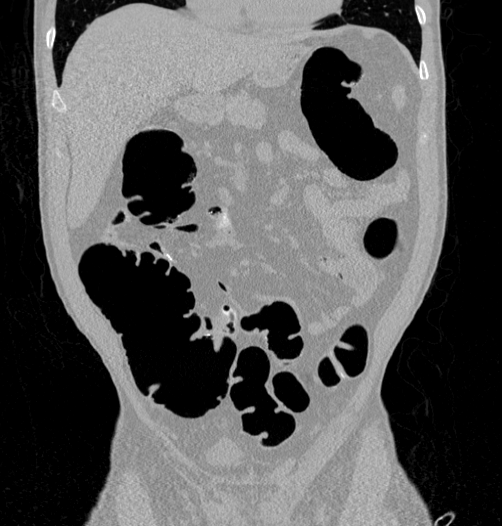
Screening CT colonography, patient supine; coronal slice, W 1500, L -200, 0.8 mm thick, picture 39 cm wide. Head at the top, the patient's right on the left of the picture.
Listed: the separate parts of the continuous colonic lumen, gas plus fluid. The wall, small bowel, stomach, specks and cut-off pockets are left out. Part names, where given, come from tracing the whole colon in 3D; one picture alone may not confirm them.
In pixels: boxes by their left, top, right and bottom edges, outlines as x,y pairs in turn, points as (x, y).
9 separate pieces of colon lumen.
1. Ascending colon running into the cecum, on the patient's right: outline (101,244,115,247,123,257,127,256,126,251,132,251,137,267,141,254,150,253,153,264,159,259,168,263,166,276,172,267,186,276,189,287,185,291,192,293,194,302,182,317,195,314,199,318,199,325,188,340,209,337,216,353,225,338,235,345,225,380,226,392,223,397,215,397,219,402,214,407,197,417,185,417,155,401,152,395,159,389,159,382,149,385,147,394,140,390,123,345,123,334,114,329,92,300,79,274,84,253); 5.7 cm wide; no fluid.
2. Ascending colon near the right colic (hepatic) flexure, on the patient's right: (l=122, t=131, r=195, b=224); 4.9 cm wide; no fluid.
3. Sigmoid colon, near the midline: outline (249,347,261,349,268,360,268,374,263,386,277,405,273,411,291,415,294,422,292,432,273,445,263,443,263,439,269,436,266,430,257,434,244,430,242,415,252,413,256,407,249,405,239,409,230,394,234,384,244,379,233,374,241,351); 2.5 cm wide; no fluid.
4. Sigmoid colon, near the midline: outline (274,302,287,304,297,319,299,330,286,337,288,340,298,336,301,339,302,347,294,357,278,357,269,348,267,327,260,330,255,326,247,330,241,324,242,318,257,314,264,306,268,307); 2.4 cm wide; gas only.
5. Sigmoid colon, on the patient's left: (l=273, t=372, r=308, b=411); 2.0 cm wide; filled with gas.
6. Descending colon running into the splenic flexure, on the patient's left: outline (327,47,341,51,358,65,356,80,340,82,350,90,345,96,356,100,373,127,388,135,396,147,394,163,373,178,357,179,341,171,317,143,302,111,305,64,316,50); 4.4 cm wide; gas-filled, no fluid.
7. Sigmoid colon, on the patient's left: (l=319, t=358, r=339, b=385); 1.2 cm wide; filled with gas.
8. Sigmoid colon near the descending colon, on the patient's left: outline (355,325,361,326,365,332,366,355,362,370,358,374,350,376,337,358,334,350,335,347,348,351,352,351,355,348,348,342,341,340,348,328); 1.7 cm wide; gas-filled, no fluid.
9. Descending colon, on the patient's left: (l=364, t=218, r=396, b=257); 2.4 cm wide; no fluid.